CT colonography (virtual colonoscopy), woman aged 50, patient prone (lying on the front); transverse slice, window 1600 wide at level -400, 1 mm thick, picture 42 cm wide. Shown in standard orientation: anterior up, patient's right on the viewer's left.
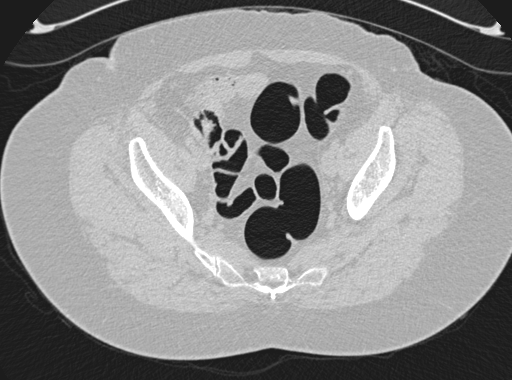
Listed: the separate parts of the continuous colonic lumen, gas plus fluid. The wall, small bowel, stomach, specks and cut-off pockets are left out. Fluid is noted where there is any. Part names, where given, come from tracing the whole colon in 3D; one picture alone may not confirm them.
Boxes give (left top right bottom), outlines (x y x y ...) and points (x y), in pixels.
Level: about 9 cm below the top of the iliac crests. Colon lumen: 3 pieces.
Sigmoid colon near the rectum, near the midline, at outline (303 165 313 171 318 185 319 209 315 226 303 238 293 237 286 231 285 238 290 242 288 249 275 257 262 257 246 242 247 221 260 208 282 206 284 201 279 196 283 173): 3.3 cm wide. Sigmoid colon, near the midline, at (251 82 299 142): 3.7 cm wide. Sigmoid colon, on the patient's left, at outline (326 74 335 74 342 77 349 87 343 100 322 111 324 116 334 110 337 110 337 114 334 120 323 117 327 132 323 137 317 138 308 129 304 106 308 98 311 98 314 103 317 102 317 83): 2.5 cm wide.